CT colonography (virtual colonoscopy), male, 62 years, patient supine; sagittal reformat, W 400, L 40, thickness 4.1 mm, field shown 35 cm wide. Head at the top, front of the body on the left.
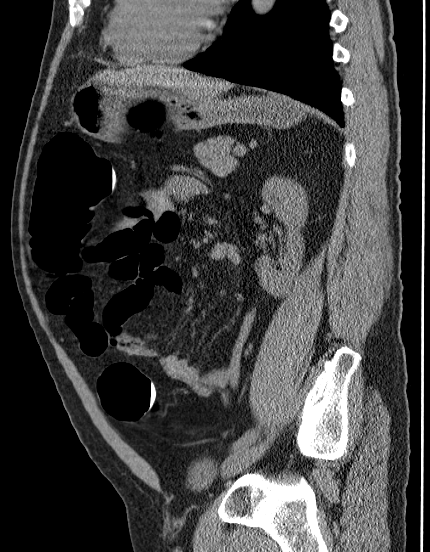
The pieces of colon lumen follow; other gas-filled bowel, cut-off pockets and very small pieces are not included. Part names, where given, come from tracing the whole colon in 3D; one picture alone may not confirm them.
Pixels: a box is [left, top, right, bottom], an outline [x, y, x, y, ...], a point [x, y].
The plane lies 4 cm left of the midline. The open lumen of the colon shows in 3 places.
1. Transverse colon: outline [60, 134, 74, 135, 96, 158, 109, 164, 110, 185, 106, 194, 87, 205, 90, 218, 83, 224, 85, 229, 71, 256, 58, 269, 49, 269, 35, 257, 34, 252, 40, 250, 32, 242, 42, 240, 30, 229, 39, 160, 45, 147]; 5.2 cm wide; gas, with bright residue at its wall.
2. Sigmoid colon: [98, 364, 150, 418]; 3.9 cm wide; gas-filled; some tagged residue lies along the wall.
3. Left colic (splenic) flexure running into the transverse colon: [136, 108, 155, 124]; 1.0 cm wide; gas-filled, no fluid.